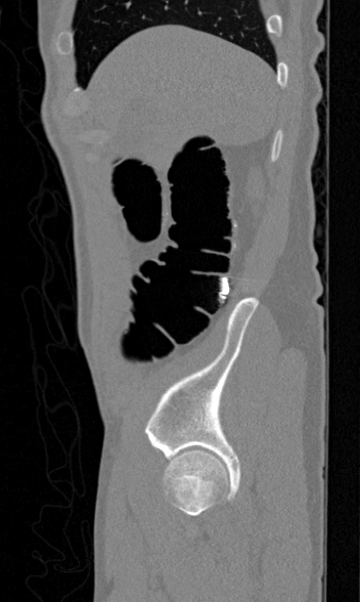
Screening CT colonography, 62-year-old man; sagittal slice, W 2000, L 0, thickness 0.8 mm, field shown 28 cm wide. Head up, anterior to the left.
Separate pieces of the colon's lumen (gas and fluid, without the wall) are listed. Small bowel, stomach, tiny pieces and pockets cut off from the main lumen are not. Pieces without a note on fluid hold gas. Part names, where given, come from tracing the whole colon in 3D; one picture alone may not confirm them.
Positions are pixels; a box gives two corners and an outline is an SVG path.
The fluid lies against the back wall of the bowel, so the patient is supine (lying on the back).
The plane lies 11 cm right of the midline. Colon lumen: 2 pieces.
1. Transverse colon: x1=113 y1=160 x2=165 y2=241; 3.4 cm wide.
2. Stretch from the ascending colon to the cecum: outline M197 137L212 141L199 151L215 147L224 162L230 234L222 238L230 246L227 252L199 250L226 257V271H189L226 277L229 290L215 299L212 313L192 306L208 321L186 342L178 343L153 321L172 348L150 359L127 356L124 335L136 323L133 278L149 284L140 267L146 261L164 266L161 253L179 247L169 235L177 222L168 172Z; 4.2 cm wide; under 5% fluid, contrast-tagged, about 1340 HU, up to 10 mm deep, fluid at x1=217 y1=277 x2=229 y2=298.